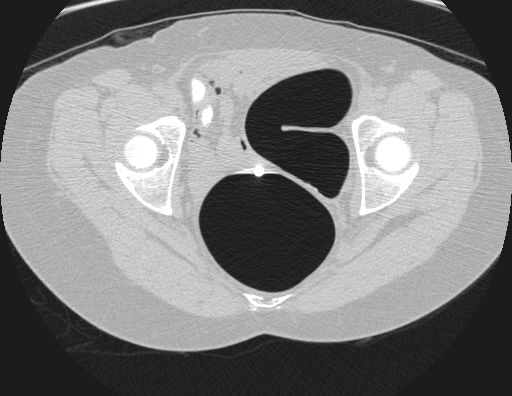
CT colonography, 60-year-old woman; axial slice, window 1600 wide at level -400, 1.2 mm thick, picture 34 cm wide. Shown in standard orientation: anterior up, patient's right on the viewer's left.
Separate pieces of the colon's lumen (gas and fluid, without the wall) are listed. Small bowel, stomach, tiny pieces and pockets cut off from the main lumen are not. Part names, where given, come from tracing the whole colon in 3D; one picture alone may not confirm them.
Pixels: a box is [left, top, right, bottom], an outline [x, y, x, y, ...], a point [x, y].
The fluid lies against the front wall of the bowel, so the patient is prone.
The slice lies about 11 cm below the top of the iliac crests. The open lumen of the colon shows in 2 places.
Rectum, across the midline, at [199, 166, 334, 291]: 7.5 cm wide, a little fluid, contrast-tagged, about 1310 HU, fluid at [235, 166, 270, 177]. Sigmoid colon, on the patient's left, at [245, 70, 350, 197]: 3.7 cm wide, filled with gas.